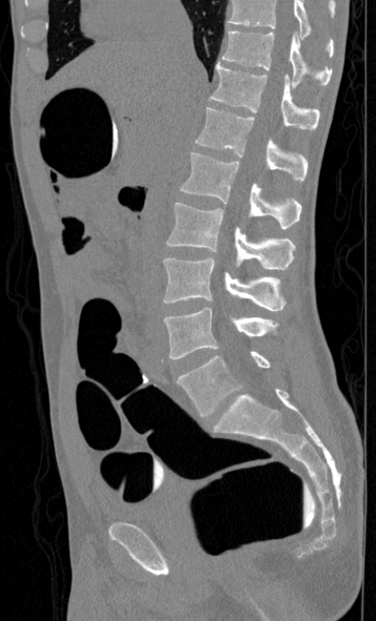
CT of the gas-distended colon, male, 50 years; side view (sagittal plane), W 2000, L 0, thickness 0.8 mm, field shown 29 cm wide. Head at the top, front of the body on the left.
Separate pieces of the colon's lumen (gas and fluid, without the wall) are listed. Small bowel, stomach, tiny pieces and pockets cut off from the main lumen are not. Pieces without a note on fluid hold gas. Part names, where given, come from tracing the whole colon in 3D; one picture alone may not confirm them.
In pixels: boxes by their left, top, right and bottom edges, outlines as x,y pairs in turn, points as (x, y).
Position: supine (lying on the back), as the fluid layers on the back side.
The plane lies in the midline. 6 separate pieces of colon lumen.
1. Transverse colon: (l=40, t=88, r=117, b=177); 5.3 cm wide; under 5% fluid, tagged (880 HU), up to 5 mm deep, fluid at (l=111, t=125, r=117, b=157).
2. Sigmoid colon: (l=77, t=381, r=120, b=449); 3.0 cm wide.
3. Sigmoid colon: outline (95,298,110,303,120,318,120,328,114,334,116,342,111,352,131,358,141,375,141,383,119,398,87,375,80,364,80,317,83,307); 3.0 cm wide; gas-filled; some tagged residue lies along the wall.
4. Sigmoid colon: (l=101, t=453, r=163, b=501); 2.9 cm wide; about 15% fluid, tagged bright, near 870 HU, up to 10 mm deep, fluid at (l=151, t=458, r=163, b=491).
5. Sigmoid colon near the rectum: outline (149,386,171,399,209,437,250,444,269,456,233,463,199,478,178,474,150,447,147,438,154,430,138,432,121,406,133,393); 3.8 cm wide.
6. Rectum: (l=191, t=462, r=314, b=554); 5.6 cm wide; 5% of it is fluid, contrast-tagged, about 800 HU, up to 11 mm deep, fluid at (l=301, t=483, r=314, b=529).